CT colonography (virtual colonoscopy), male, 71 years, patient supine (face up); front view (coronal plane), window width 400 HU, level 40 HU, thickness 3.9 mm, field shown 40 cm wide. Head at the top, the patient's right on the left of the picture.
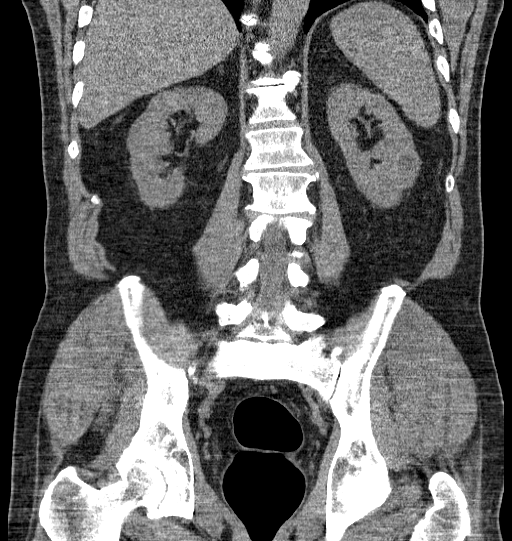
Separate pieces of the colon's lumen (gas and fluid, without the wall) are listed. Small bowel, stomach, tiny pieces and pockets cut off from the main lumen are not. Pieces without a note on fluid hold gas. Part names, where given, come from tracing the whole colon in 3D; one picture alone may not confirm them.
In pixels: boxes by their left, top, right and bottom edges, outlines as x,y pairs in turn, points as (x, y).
The open lumen of the colon shows in 2 places.
1. Rectum, near the midline: (l=224, t=453, r=303, b=540); 5.4 cm wide.
2. Rectosigmoid region, near the midline: (l=235, t=399, r=300, b=450); 3.7 cm wide.